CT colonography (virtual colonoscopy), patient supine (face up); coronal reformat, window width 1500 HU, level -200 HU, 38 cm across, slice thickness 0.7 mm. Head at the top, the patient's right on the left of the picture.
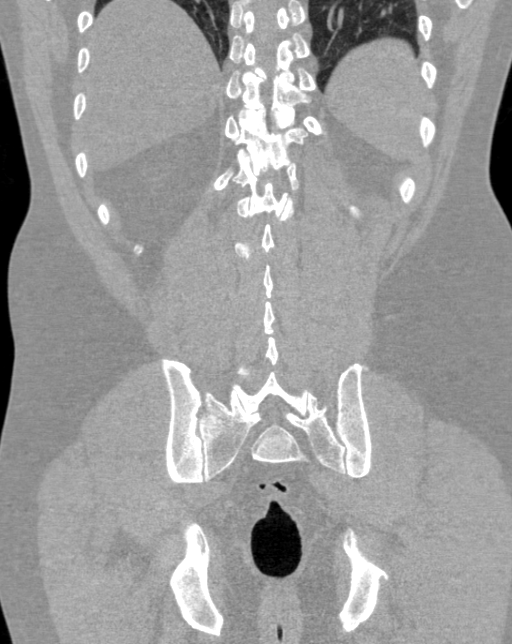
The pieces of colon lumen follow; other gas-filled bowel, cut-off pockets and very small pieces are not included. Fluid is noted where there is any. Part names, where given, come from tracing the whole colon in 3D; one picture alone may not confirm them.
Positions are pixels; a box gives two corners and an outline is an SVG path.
Colon lumen: one piece.
1. Rectum, near the midline: x1=252 y1=503 x2=300 y2=575; 3.5 cm wide.